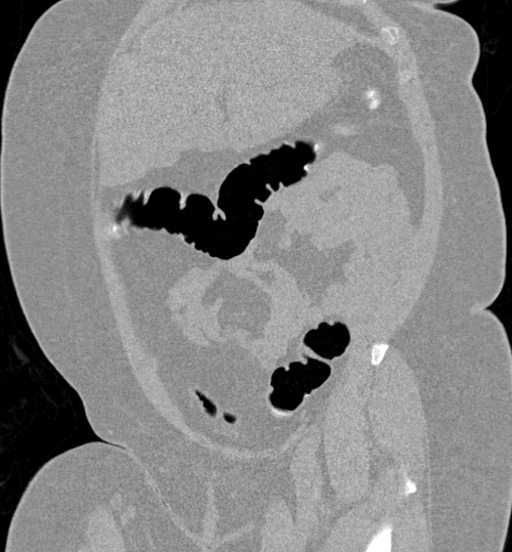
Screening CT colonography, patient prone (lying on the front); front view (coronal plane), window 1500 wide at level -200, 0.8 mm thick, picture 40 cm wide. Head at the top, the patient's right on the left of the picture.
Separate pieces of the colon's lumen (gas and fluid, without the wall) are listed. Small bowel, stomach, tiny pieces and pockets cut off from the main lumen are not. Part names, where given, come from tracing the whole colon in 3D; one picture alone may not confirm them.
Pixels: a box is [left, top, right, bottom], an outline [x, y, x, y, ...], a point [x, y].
4 separate pieces of colon lumen.
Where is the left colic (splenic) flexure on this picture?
On the patient's left, [368, 91, 378, 107], 0.5 cm wide, fluid for the most part.
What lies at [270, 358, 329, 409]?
Sigmoid colon, 2.4 cm wide, gas, with bright residue at its wall.
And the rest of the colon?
Transverse colon, on the patient's right, outline [297, 142, 308, 144, 314, 155, 302, 166, 304, 175, 286, 185, 280, 180, 276, 189, 268, 182, 264, 184, 268, 196, 264, 201, 253, 199, 262, 209, 254, 235, 242, 251, 229, 258, 212, 256, 196, 248, 196, 243, 187, 242, 181, 231, 133, 223, 125, 209, 127, 199, 136, 202, 141, 196, 144, 206, 155, 189, 167, 187, 179, 195, 179, 210, 186, 206, 189, 196, 199, 195, 212, 205, 212, 220, 219, 215, 225, 221, 226, 214, 218, 201, 227, 176, 240, 165, 249, 166, 251, 160, 267, 156, 283, 145, 295, 148], 2.9 cm wide, gas-filled; some tagged residue lies along the wall.
Sigmoid colon near the descending colon, on the patient's left, [304, 323, 349, 358], 2.4 cm wide, filled with gas.